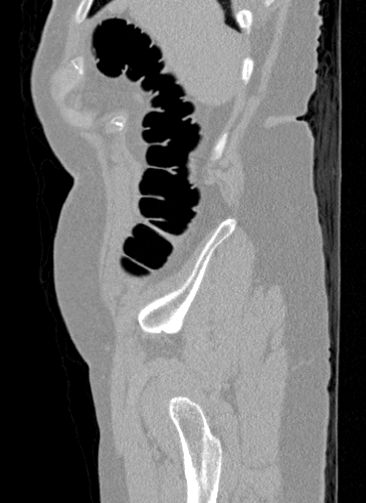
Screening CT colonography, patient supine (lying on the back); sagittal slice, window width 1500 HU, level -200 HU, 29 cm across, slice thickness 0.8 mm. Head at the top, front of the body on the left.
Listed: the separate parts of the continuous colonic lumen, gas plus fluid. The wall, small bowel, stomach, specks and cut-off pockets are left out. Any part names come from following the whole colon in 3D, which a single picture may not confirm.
Pixels: a box is [left, top, right, bottom], an outline [x, y, x, y, ...], a point [x, y].
The plane lies 11 cm right of the midline. The open lumen of the colon shows in 3 places.
1. Colonic loop: outline [111, 18, 139, 29, 149, 38, 148, 47, 159, 50, 159, 73, 173, 77, 183, 92, 178, 98, 193, 109, 180, 119, 199, 128, 185, 163, 189, 189, 196, 188, 198, 199, 179, 234, 151, 222, 166, 219, 145, 216, 139, 206, 142, 198, 165, 200, 141, 193, 144, 172, 175, 175, 179, 166, 147, 161, 151, 145, 171, 140, 149, 142, 142, 134, 151, 128, 143, 125, 145, 116, 165, 111, 152, 106, 160, 91, 144, 89, 144, 75, 129, 78, 127, 64, 117, 76, 97, 66, 94, 32]; 3.3 cm wide; gas only.
2. Colonic loop: outline [123, 258, 127, 258, 137, 265, 146, 269, 147, 273, 137, 275, 129, 272, 122, 264]; 0.8 cm wide; no fluid.
3. Colonic loop: outline [138, 224, 149, 227, 171, 246, 171, 250, 166, 256, 165, 261, 156, 268, 146, 265, 124, 251, 126, 240, 129, 237, 134, 237, 133, 229]; 2.5 cm wide; gas-filled, no fluid.